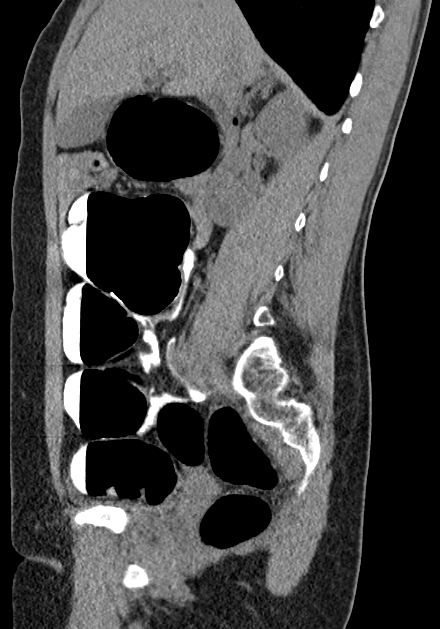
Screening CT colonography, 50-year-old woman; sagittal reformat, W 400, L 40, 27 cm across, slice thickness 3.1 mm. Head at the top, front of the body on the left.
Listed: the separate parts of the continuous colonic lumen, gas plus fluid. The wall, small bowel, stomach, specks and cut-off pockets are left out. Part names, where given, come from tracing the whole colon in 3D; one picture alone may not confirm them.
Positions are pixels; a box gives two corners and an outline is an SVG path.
The fluid lies against the anterior wall of the bowel, so the patient is prone (lying on the front).
The plane lies 3 cm right of the midline. Colon lumen: 8 pieces.
1. Cecum: x1=63 y1=193 x2=188 y2=313; 5.8 cm wide; 15% of it is fluid, tagged bright, near 670 HU, up to 18 mm deep, fluid at x1=63 y1=195 x2=91 y2=281.
2. Transverse colon: x1=63 y1=284 x2=136 y2=362; 3.8 cm wide; 30% of it is fluid, tagged bright, near 530 HU, up to 14 mm deep, fluid at x1=63 y1=284 x2=84 y2=361.
3. Transverse colon: x1=64 y1=371 x2=144 y2=437; 3.6 cm wide; about 20% fluid, tagged bright, near 580 HU, up to 12 mm deep, fluid at x1=64 y1=371 x2=83 y2=425.
4. Sigmoid colon: x1=71 y1=441 x2=173 y2=503; 2.9 cm wide; 10% of it is fluid, tagged (350 HU), up to 11 mm deep, fluid at x1=71 y1=446 x2=88 y2=480.
5. Transverse colon running into the right colic (hepatic) flexure: x1=108 y1=97 x2=216 y2=179; 4.5 cm wide; no fluid.
6. Sigmoid colon: x1=159 y1=404 x2=202 y2=463; 2.5 cm wide; gas only.
7. Rectum: x1=203 y1=496 x2=267 y2=545; 2.7 cm wide; gas-filled, no fluid.
8. Upper rectum or lowest sigmoid colon: outline M220 410H231L239 420L249 442L263 457L272 473L270 484L234 482L224 479L216 472L212 463L210 434L212 418Z; 2.7 cm wide; filled with gas.